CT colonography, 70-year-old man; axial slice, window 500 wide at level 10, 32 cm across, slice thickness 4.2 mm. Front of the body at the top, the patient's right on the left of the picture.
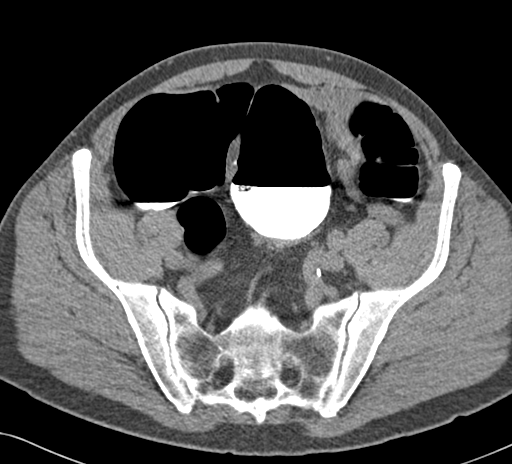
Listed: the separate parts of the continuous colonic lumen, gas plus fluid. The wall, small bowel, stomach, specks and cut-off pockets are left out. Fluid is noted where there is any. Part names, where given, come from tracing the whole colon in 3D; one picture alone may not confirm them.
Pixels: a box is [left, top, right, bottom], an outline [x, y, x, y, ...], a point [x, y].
Patient supine (face up): fluid settles along the posterior wall.
Level: about 8 cm below the top of the iliac crests. The open lumen of the colon shows in 5 places.
1. Colon, on the patient's right: [115, 84, 252, 209]; 6.0 cm wide; under 5% fluid, tagged bright, near 620 HU, up to 6 mm deep, fluid at [133, 200, 176, 209].
2. Colon, on the patient's right: [178, 198, 224, 250]; 2.4 cm wide.
3. Colon, near the midline: [232, 86, 329, 237]; 5.8 cm wide; about 40% fluid, tagged (950 HU), up to 34 mm deep, fluid at [232, 183, 329, 237].
4. Colon, on the patient's left: outline [366, 105, 388, 108, 389, 112, 382, 116, 383, 119, 388, 120, 394, 114, 401, 119, 412, 141, 406, 148, 416, 152, 414, 162, 394, 161, 385, 158, 381, 153, 373, 155, 366, 153, 363, 139, 368, 136, 368, 132, 352, 129, 352, 121, 358, 111]; 2.3 cm wide.
5. Colon, on the patient's left: [361, 165, 416, 196]; 1.7 cm wide.